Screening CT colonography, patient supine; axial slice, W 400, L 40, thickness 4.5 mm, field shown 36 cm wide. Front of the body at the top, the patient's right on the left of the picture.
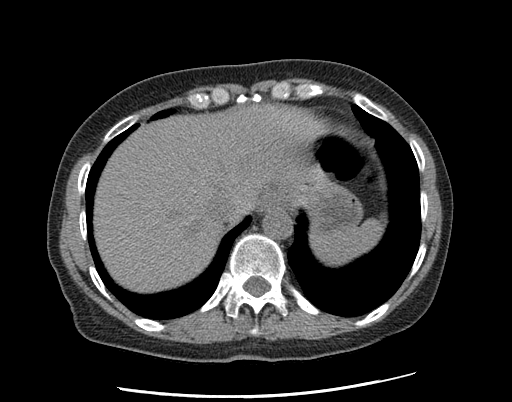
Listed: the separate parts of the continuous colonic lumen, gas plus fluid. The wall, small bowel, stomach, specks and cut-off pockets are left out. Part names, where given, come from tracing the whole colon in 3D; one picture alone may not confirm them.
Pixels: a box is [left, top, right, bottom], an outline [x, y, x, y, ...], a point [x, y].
Level: about 17 cm above the iliac crests. 2 separate pieces of colon lumen.
Left colic (splenic) flexure, on the patient's left, at [326, 152, 343, 167]: 0.6 cm wide, gas only. Left colic (splenic) flexure, on the patient's left, at [339, 159, 352, 175]: 0.7 cm wide, gas-filled, no fluid.